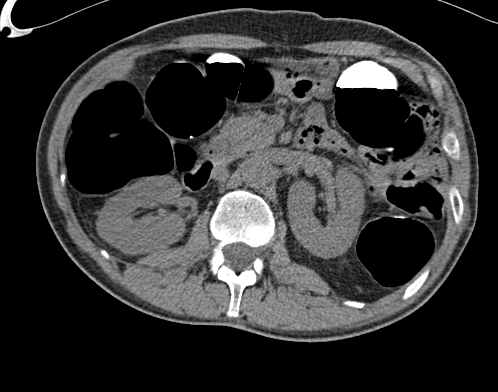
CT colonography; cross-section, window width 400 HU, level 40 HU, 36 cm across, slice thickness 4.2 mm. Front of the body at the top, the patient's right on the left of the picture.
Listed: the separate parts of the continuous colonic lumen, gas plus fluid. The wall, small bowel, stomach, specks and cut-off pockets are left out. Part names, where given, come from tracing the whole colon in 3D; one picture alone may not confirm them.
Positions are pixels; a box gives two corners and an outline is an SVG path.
Position: prone (lying on the front), as the fluid layers on the anterior side.
Level: about 8 cm above the iliac crests. Colon lumen: 7 pieces.
Right colic (hepatic) flexure running into the ascending colon, on the patient's right, at x1=67 y1=84 x2=171 y2=191: 4.0 cm wide, gas-filled, no fluid. Transverse colon, on the patient's right, at x1=147 y1=64 x2=223 y2=136: 4.4 cm wide, gas-filled, no fluid. Transverse colon running into the right colic (hepatic) flexure, on the patient's right, at x1=177 y1=148 x2=189 y2=165: 0.8 cm wide, no fluid. Transverse colon, near the midline, at x1=208 y1=54 x2=241 y2=96: 2.2 cm wide, fluid fills about 25%, tagged (1010 HU), up to 9 mm deep, fluid at x1=208 y1=54 x2=239 y2=65. Transverse colon, near the midline, at x1=240 y1=65 x2=269 y2=98: 1.9 cm wide, gas only. Transverse colon, on the patient's left, at x1=336 y1=61 x2=419 y2=150: 4.3 cm wide, fluid fills about 25%, tagged bright, near 1050 HU, up to 23 mm deep, fluid at x1=337 y1=61 x2=394 y2=91. Descending colon, on the patient's left, at x1=358 y1=219 x2=432 y2=285: 4.5 cm wide, filled with gas.